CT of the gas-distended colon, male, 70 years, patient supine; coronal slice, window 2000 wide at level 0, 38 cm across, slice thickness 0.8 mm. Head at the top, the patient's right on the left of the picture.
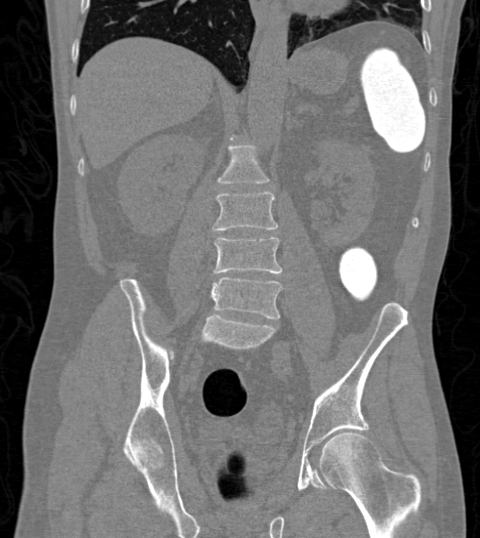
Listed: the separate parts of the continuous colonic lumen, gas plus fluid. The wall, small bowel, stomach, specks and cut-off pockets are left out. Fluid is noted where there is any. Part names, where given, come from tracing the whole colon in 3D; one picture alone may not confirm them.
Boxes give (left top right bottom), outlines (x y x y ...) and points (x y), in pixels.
The open lumen of the colon shows in 4 places.
1. Loop of colon, near the midline: (203 370 245 415); 3.0 cm wide.
2. Rectum: outline (233 457 237 457 241 461 239 462 241 463 241 467 237 472 236 476 233 474 229 477 232 479 241 480 232 481 238 482 237 483 239 485 241 484 239 486 239 489 242 489 242 491 238 495 228 497 224 496 221 492 219 482 226 475 235 473 230 470 229 467 231 461 230 459); 1.2 cm wide.
3. Loop of colon, on the patient's left: (339 247 376 300); 2.9 cm wide; filled with fluid, tagged (1290 HU).
4. Loop of colon, on the patient's left: (360 48 424 152); 4.1 cm wide; filled with fluid, tagged bright, near 1020 HU.